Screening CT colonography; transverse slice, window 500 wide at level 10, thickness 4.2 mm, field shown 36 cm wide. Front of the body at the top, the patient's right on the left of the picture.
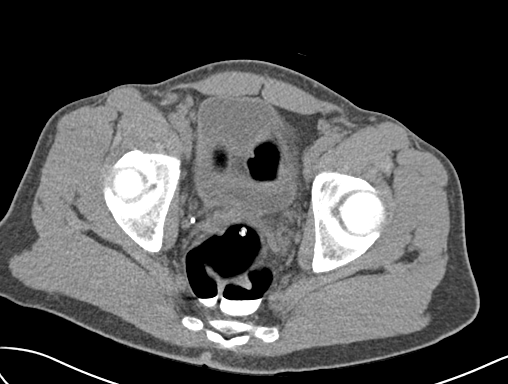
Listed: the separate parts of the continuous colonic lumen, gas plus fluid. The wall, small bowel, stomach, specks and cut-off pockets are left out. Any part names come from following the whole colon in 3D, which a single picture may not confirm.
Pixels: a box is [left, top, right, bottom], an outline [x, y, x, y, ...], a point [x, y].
Patient supine: fluid settles along the back wall.
The slice lies about 13 cm below the top of the iliac crests. The open lumen of the colon shows in 4 places.
Rectum near the sigmoid colon at outline [191, 252, 198, 256, 207, 280, 215, 287, 218, 300, 211, 305, 206, 305, 198, 299, 198, 295, 189, 279, 187, 260, 188, 255]: 1.4 cm wide, about 15% fluid, contrast-tagged, about 640 HU, up to 8 mm deep, fluid at [198, 294, 218, 305]. Rectum, near the midline, at outline [235, 227, 239, 227, 237, 234, 240, 238, 244, 238, 250, 230, 255, 237, 256, 244, 243, 267, 230, 273, 223, 272, 201, 252, 201, 249, 212, 238, 220, 238]: 2.6 cm wide, gas only. Upper rectum or lowest sigmoid colon, near the midline, at outline [267, 274, 269, 276, 268, 282, 261, 290, 258, 306, 252, 312, 243, 315, 233, 315, 223, 310, 225, 289, 232, 287, 248, 292, 251, 291, 254, 288, 252, 278, 254, 276, 261, 277]: 1.9 cm wide, fluid fills about 55%, tagged bright, near 780 HU, up to 14 mm deep, fluid at [223, 296, 260, 315]. Sigmoid colon, near the midline, at [251, 147, 275, 176]: 1.4 cm wide, gas only.
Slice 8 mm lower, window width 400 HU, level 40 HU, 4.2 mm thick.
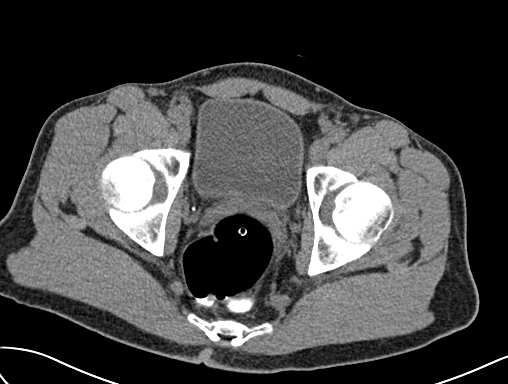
Colon lumen: one piece.
Rectum, near the midline, at outline [235, 218, 252, 221, 265, 231, 270, 244, 266, 262, 245, 286, 222, 296, 209, 288, 205, 293, 207, 302, 198, 302, 186, 276, 186, 251, 208, 238, 216, 246, 220, 240, 218, 227]: 3.6 cm wide, under 5% fluid, tagged (520 HU), up to 6 mm deep, fluid at [195, 295, 207, 303].
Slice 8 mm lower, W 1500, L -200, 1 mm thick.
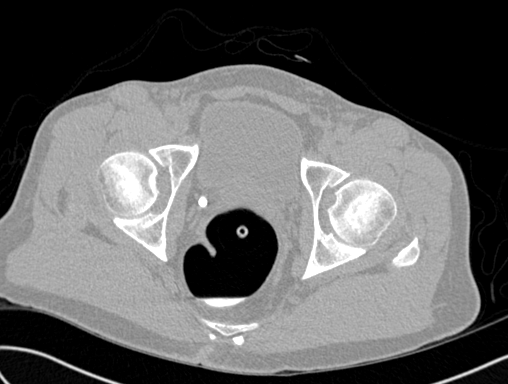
One piece of colon lumen.
Rectum, near the midline, at [184, 209, 277, 306]: 4.3 cm wide, about 5% fluid, tagged (700 HU), up to 8 mm deep, fluid at [197, 296, 246, 306].